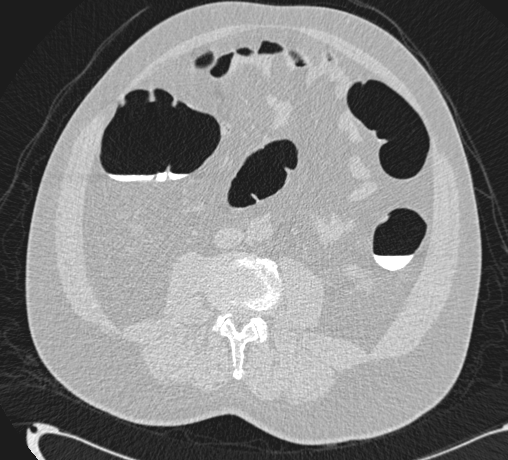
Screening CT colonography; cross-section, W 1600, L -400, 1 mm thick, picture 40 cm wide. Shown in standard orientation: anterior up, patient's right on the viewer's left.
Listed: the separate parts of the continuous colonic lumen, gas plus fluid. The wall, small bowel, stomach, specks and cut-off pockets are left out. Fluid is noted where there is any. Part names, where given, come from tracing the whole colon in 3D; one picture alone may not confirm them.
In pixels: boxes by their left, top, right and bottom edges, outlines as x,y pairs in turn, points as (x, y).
The fluid lies against the posterior wall of the bowel, so the patient is supine (lying on the back).
Level: about 3 cm above the iliac crests. 5 separate pieces of colon lumen.
| Part | Side | Place | Width | Content |
| --- | --- | --- | --- | --- |
| ascending colon near the cecum | on the patient's right | (l=101, t=89, r=219, b=180) | 6.0 cm | fluid fills about 5%, tagged (1030 HU), up to 9 mm deep, fluid at (l=109, t=170, r=186, b=180) |
| transverse colon | on the patient's right | (l=196, t=54, r=211, b=65) | 0.7 cm | gas |
| sigmoid colon | near the midline | outline (283,140,293,144,296,164,293,168,285,165,283,167,286,174,282,185,262,198,251,192,249,195,255,201,251,204,232,205,228,199,232,181,246,160,268,144) | 3.3 cm | gas |
| sigmoid colon near the descending colon | on the patient's left | outline (369,80,384,84,400,96,425,128,428,149,419,170,409,177,395,177,386,172,380,160,380,149,388,140,378,137,377,131,367,127,348,104,352,86,356,83,362,86) | 3.4 cm | gas |
| descending colon | on the patient's left | (l=374, t=209, r=425, b=270) | 3.3 cm | about 20% fluid, contrast-tagged, about 1050 HU, up to 14 mm deep, fluid at (l=375, t=253, r=412, b=270) |
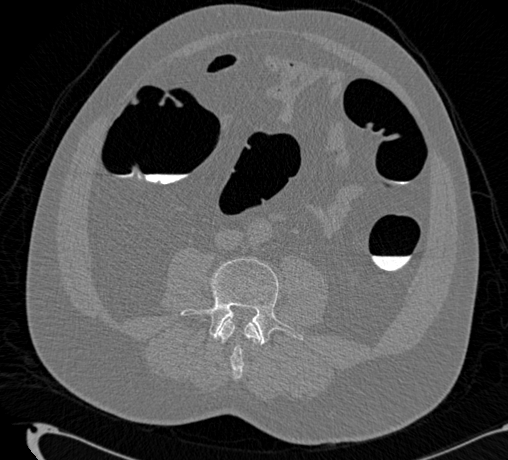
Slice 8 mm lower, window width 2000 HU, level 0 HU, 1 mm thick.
Colon lumen: 4 pieces.
| Part | Side | Place | Width | Content |
| --- | --- | --- | --- | --- |
| ascending colon near the cecum | on the patient's right | (l=102, t=86, r=219, b=183) | 5.9 cm | fluid fills about 5%, tagged (1200 HU), up to 11 mm deep, fluid at (l=121, t=170, r=186, b=183) |
| sigmoid colon | near the midline | outline (258,132,268,136,290,135,299,148,297,171,288,176,284,185,269,198,261,197,259,204,237,213,223,212,219,202,221,194,236,171,243,149,251,148,249,138) | 4.0 cm | gas |
| sigmoid colon near the descending colon | on the patient's left | outline (358,79,370,80,391,92,413,118,425,144,426,156,412,178,385,177,376,165,379,146,400,138,398,132,384,135,385,128,373,130,372,121,362,127,346,113,344,93,348,85) | 3.3 cm | gas, with bright residue at its wall |
| descending colon | on the patient's left | (l=369, t=215, r=419, b=271) | 3.5 cm | 20% of it is fluid, tagged (1060 HU), up to 14 mm deep, fluid at (l=372, t=254, r=409, b=271) |
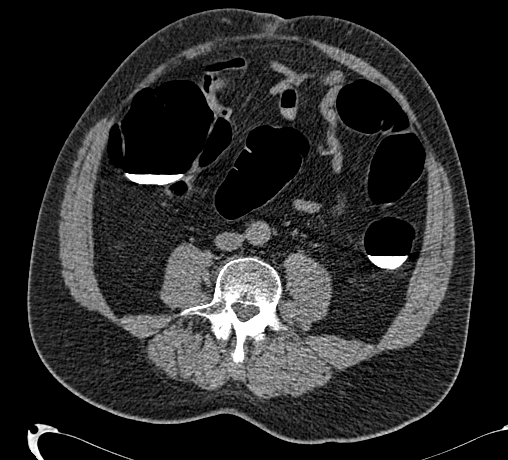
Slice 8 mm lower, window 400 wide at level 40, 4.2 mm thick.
The open lumen of the colon shows in 7 places.
| Part | Side | Place | Width | Content |
| --- | --- | --- | --- | --- |
| ascending colon | on the patient's right | (l=110, t=126, r=119, b=161) | 0.7 cm | gas |
| ascending colon near the cecum | on the patient's right | (l=125, t=82, r=211, b=183) | 5.3 cm | fluid fills about 5%, tagged (1360 HU), up to 9 mm deep, fluid at (l=127, t=172, r=180, b=183) |
| cecum-ascending junction | near the midline | outline (220,120,226,122,229,127,229,140,227,144,211,160,202,163,202,158,215,132,217,123) | 1.3 cm | gas |
| sigmoid colon | near the midline | outline (260,127,297,132,305,141,305,151,295,146,300,160,298,167,270,197,229,218,218,209,217,194,231,171,240,170,236,163,242,153,254,154,247,141) | 3.5 cm | gas |
| sigmoid colon | on the patient's left | (l=338, t=81, r=405, b=131) | 3.5 cm | gas |
| descending colon | on the patient's left | (l=366, t=219, r=412, b=267) | 3.2 cm | fluid fills about 20%, contrast-tagged, about 1050 HU, up to 11 mm deep, fluid at (l=370, t=254, r=405, b=267) |
| sigmoid-descending junction | on the patient's left | (l=370, t=135, r=423, b=201) | 3.7 cm | gas |